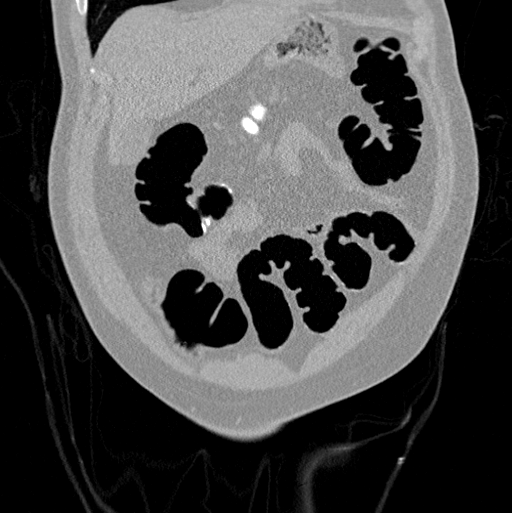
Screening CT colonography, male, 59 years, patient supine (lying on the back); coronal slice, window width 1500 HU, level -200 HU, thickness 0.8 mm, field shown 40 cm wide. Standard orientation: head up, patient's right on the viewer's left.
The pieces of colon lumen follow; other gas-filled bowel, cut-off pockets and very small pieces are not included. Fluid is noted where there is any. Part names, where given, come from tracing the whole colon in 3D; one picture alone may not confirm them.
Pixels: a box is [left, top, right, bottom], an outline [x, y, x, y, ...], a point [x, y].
Colon lumen: 9 pieces.
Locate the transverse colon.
On the patient's right, outline [185, 123, 200, 131, 206, 147, 189, 180, 183, 183, 184, 187, 191, 188, 184, 200, 199, 215, 202, 232, 196, 237, 177, 222, 150, 220, 140, 205, 152, 203, 139, 200, 135, 190, 137, 183, 146, 182, 137, 178, 136, 170, 143, 159, 151, 158, 149, 149, 160, 135], 3.6 cm wide; near the midline, [199, 186, 231, 223], 2.1 cm wide, gas-filled; some tagged residue lies along the wall; near the midline, outline [256, 102, 262, 104, 265, 109, 265, 114, 262, 120, 255, 121, 259, 131, 256, 134, 252, 134, 247, 132, 242, 127, 241, 120, 243, 117, 248, 116, 250, 114, 249, 110, 251, 106], 1.2 cm wide, fluid-filled, almost no gas, tagged (790 HU); on the patient's left, outline [376, 48, 390, 53, 386, 56, 390, 60, 402, 56, 406, 68, 403, 75, 416, 89, 415, 94, 402, 98, 419, 100, 422, 120, 417, 127, 406, 129, 420, 132, 410, 135, 419, 141, 419, 146, 408, 171, 395, 180, 388, 177, 384, 183, 369, 184, 354, 168, 339, 127, 344, 119, 353, 116, 358, 121, 352, 131, 362, 124, 369, 129, 360, 149, 375, 138, 386, 151, 393, 148, 389, 137, 394, 134, 388, 131, 393, 126, 382, 122, 374, 108, 384, 100, 366, 100, 362, 89, 367, 84, 351, 80, 359, 66, 359, 56], 3.0 cm wide; on the patient's left, [355, 40, 367, 50], 0.6 cm wide; on the patient's left, [383, 38, 398, 50], 0.8 cm wide.
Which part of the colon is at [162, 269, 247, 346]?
Ascending colon near the cecum, 3.2 cm wide.
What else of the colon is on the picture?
Sigmoid colon, on the patient's left, outline [280, 234, 300, 239, 311, 247, 308, 259, 320, 262, 321, 274, 330, 277, 336, 286, 334, 291, 341, 293, 345, 302, 331, 327, 322, 332, 311, 329, 303, 315, 310, 307, 300, 306, 296, 296, 302, 288, 291, 289, 284, 278, 291, 262, 286, 259, 278, 267, 269, 259, 270, 271, 258, 273, 258, 279, 281, 290, 292, 326, 284, 341, 268, 347, 261, 342, 254, 325, 237, 269, 251, 251, 260, 252, 262, 243], 3.0 cm wide.
Sigmoid colon, on the patient's left, outline [375, 212, 384, 212, 398, 220, 411, 238, 413, 247, 405, 258, 398, 261, 389, 255, 396, 245, 391, 243, 380, 249, 374, 242, 373, 231, 367, 237, 359, 235, 352, 227, 348, 229, 349, 236, 339, 233, 339, 244, 355, 243, 370, 258, 365, 284, 361, 288, 348, 287, 334, 271, 335, 262, 327, 258, 325, 243, 334, 230, 334, 220, 352, 213, 371, 217], 2.6 cm wide.